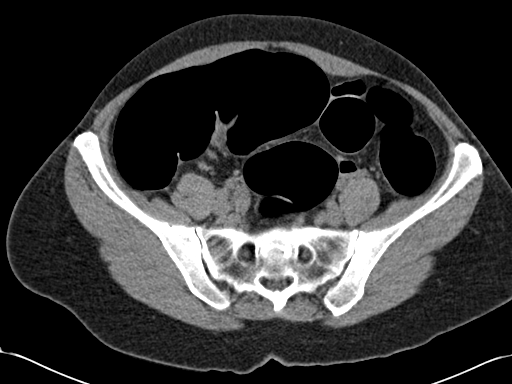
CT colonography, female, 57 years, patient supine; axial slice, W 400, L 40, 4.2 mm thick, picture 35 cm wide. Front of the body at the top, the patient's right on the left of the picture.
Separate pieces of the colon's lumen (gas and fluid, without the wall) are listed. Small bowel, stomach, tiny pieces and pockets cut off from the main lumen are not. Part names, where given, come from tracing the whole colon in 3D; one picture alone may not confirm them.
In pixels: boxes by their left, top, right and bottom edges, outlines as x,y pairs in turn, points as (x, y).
The slice lies about 6 cm below the top of the iliac crests. Colon lumen: 5 pieces.
1. Ascending colon near the cecum, across the midline: outline (249,51,292,55,316,67,328,88,318,115,292,131,238,152,231,147,230,132,239,120,239,109,223,118,214,108,212,129,205,144,187,158,176,150,174,169,164,185,149,188,132,183,122,172,115,152,118,121,130,100,161,76,209,66); 5.4 cm wide; gas only.
2. Sigmoid colon, near the midline: (l=245, t=142, r=336, b=207); 3.9 cm wide; filled with gas.
3. Sigmoid colon, on the patient's left: (l=321, t=99, r=373, b=150); 3.3 cm wide; gas-filled, no fluid.
4. Transverse colon, on the patient's left: (l=371, t=92, r=408, b=120); 1.7 cm wide; filled with gas.
5. Sigmoid-descending junction, on the patient's left: (l=381, t=127, r=433, b=192); 3.4 cm wide; gas only.